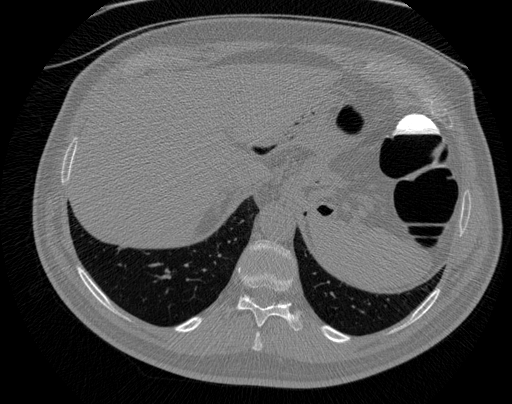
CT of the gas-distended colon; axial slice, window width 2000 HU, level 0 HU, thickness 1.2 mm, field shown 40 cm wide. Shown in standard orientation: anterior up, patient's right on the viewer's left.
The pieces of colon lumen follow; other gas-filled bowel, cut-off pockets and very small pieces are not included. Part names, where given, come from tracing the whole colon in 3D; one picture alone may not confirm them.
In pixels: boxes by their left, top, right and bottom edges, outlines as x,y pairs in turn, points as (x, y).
Position: prone (lying on the front), as the fluid layers on the front side.
Level: about 19 cm above the top of the iliac crests. Colon lumen: 5 pieces.
1. Transverse colon, on the patient's left: (l=337, t=107, r=362, b=132); 1.6 cm wide; gas-filled, no fluid.
2. Left colic (splenic) flexure, on the patient's left: (l=380, t=114, r=440, b=177); 3.3 cm wide; about 30% fluid, contrast-tagged, about 1430 HU, up to 18 mm deep, fluid at (l=391, t=114, r=439, b=136).
3. Descending colon near the left colic (splenic) flexure, on the patient's left: (l=394, t=169, r=457, b=222); 3.7 cm wide; no fluid.
4. Descending colon, on the patient's left: (l=409, t=226, r=442, b=235); 0.7 cm wide; gas-filled, no fluid.
5. Descending colon, on the patient's left: (l=416, t=238, r=436, b=246); 0.6 cm wide; filled with gas.